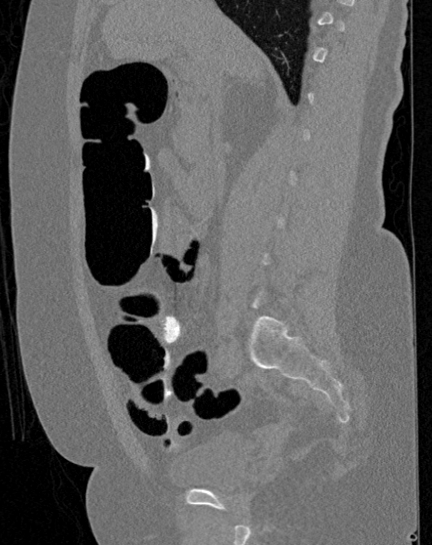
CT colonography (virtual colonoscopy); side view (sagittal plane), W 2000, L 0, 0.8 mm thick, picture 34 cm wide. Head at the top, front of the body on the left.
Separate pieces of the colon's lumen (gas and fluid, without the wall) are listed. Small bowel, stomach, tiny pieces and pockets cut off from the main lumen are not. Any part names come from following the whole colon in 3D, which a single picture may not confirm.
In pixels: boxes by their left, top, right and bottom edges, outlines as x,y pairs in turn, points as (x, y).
Patient supine (lying on the back): fluid settles along the back wall.
The plane lies 4 cm right of the midline. Colon lumen: 6 pieces.
| Part | Place | Width | Content |
| --- | --- | --- | --- |
| transverse colon running into the hepatic flexure | (l=80, t=62, r=166, b=284) | 5.3 cm | under 5% fluid, contrast-tagged, about 830 HU, up to 5 mm deep, fluid at (l=143, t=154, r=149, b=170) and (l=151, t=210, r=157, b=238) |
| cecum near the ascending colon | (l=108, t=325, r=169, b=382) | 3.6 cm | about 5% fluid, tagged bright, near 430 HU, fluid at (l=159, t=342, r=169, b=368) |
| ascending colon | (l=120, t=296, r=157, b=317) | 1.6 cm | filled with gas |
| cecum | outline (158,380,161,381,162,388,167,389,170,393,166,398,163,398,158,403,155,403,147,400,143,395,142,391,145,386) | 1.6 cm | fluid fills about 15%, contrast-tagged, about 750 HU, up to 6 mm deep, fluid at (l=163, t=389, r=170, b=398) |
| sigmoid colon | outline (197,351,203,352,205,355,205,371,199,373,196,372,192,375,195,381,200,383,200,385,195,390,193,398,184,401,178,398,175,392,173,378,177,368,183,364,187,355) | 1.8 cm | filled with gas |
| sigmoid colon | (l=194, t=389, r=239, b=418) | 1.8 cm | gas-filled, no fluid |